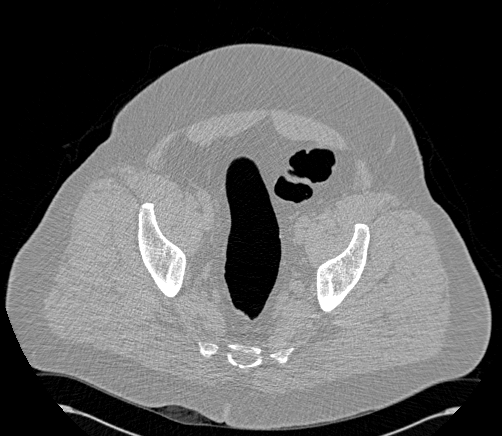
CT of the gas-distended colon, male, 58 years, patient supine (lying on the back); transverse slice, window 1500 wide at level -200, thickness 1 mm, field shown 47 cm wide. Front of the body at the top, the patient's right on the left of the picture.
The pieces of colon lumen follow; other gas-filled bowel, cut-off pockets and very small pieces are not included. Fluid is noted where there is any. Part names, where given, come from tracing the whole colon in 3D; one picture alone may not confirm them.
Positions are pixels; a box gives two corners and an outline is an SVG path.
Height: about 12 cm below the iliac crests. Colon lumen: 3 pieces.
1. Rectum near the sigmoid colon, near the midline: x1=225 y1=158 x2=280 y2=318; 5.0 cm wide.
2. Sigmoid colon, on the patient's left: outline M280 177H282L287 182L293 184L299 183L307 185L311 189V195L297 202L279 196L275 192V185Z; 1.6 cm wide.
3. Sigmoid colon, on the patient's left: x1=289 y1=149 x2=334 y2=182; 2.7 cm wide.